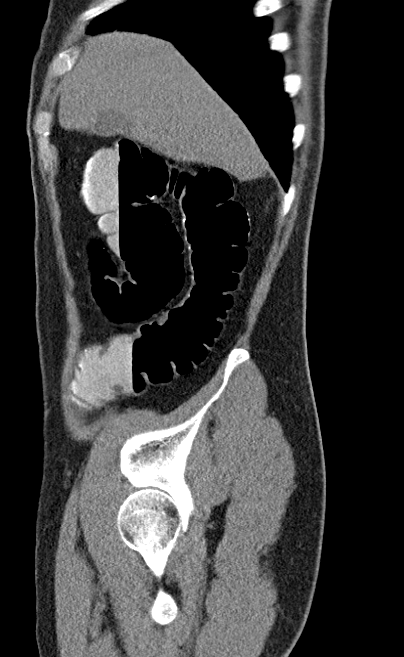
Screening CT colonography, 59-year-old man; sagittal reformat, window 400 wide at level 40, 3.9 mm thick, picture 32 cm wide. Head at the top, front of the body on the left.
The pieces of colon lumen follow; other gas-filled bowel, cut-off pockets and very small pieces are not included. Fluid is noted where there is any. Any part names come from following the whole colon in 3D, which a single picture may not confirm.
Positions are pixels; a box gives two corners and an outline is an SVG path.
Patient prone (lying on the front): fluid settles along the front wall.
The plane lies 11 cm right of the midline. 3 separate pieces of colon lumen.
1. Colonic loop: x1=85 y1=140 x2=182 y2=319; 4.5 cm wide; fluid fills about 25%, near 130 HU, up to 29 mm deep, fluid at x1=85 y1=142 x2=121 y2=256.
2. Colonic loop: outline M203 169L222 171L231 184V194L213 207L230 202L244 211L245 241L228 246L243 249L245 259L238 270H229L236 275L233 288L219 292L230 303L213 318L219 325L210 344L200 343L204 356L190 357L186 372L169 358L166 380H151L141 369V387L130 389L118 365L122 349L143 338V326H164L170 312L182 308L200 286L183 203L189 179Z; 3.5 cm wide; about 5% fluid, about 130 HU, up to 13 mm deep, fluid at x1=118 y1=344 x2=134 y2=389.
3. Colonic loop: x1=175 y1=175 x2=184 y2=195; 0.4 cm wide.